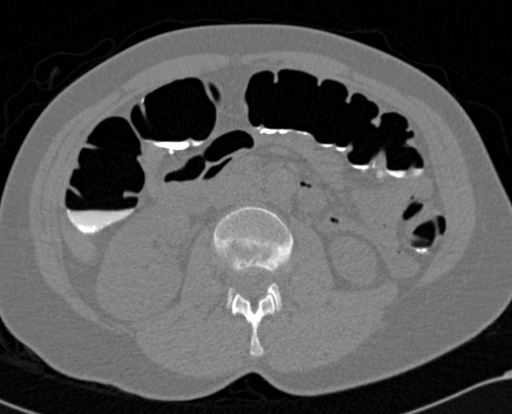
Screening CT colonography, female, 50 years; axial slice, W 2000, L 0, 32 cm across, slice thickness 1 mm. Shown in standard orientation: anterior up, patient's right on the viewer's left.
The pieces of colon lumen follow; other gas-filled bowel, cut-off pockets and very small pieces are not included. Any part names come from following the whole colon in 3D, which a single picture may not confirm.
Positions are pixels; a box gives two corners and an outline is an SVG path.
Patient supine (lying on the back): fluid settles along the back wall.
Level: about 6 cm above the top of the iliac crests. 5 separate pieces of colon lumen.
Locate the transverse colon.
On the patient's right, x1=131 y1=78 x2=215 y2=152, 4.0 cm wide, about 10% fluid, contrast-tagged, about 1550 HU, fluid at x1=147 y1=137 x2=202 y2=152; on the patient's left, outline M281 70L308 74L316 79L318 87L325 80L343 85L347 104L354 94L362 95L377 108L369 121L376 128L383 114L403 117L407 124L404 130L412 132V136L402 145L416 151L422 171L402 177L387 174L383 147L371 156L367 162L370 166L363 170L353 167L349 160L348 154L354 147L351 142L340 151L322 146L308 131H258L249 119V82L255 74L268 71L276 84Z, 3.5 cm wide, about 10% fluid, tagged bright, near 680 HU, fluid at x1=254 y1=124 x2=307 y2=134, x1=321 y1=143 x2=345 y2=151, x1=352 y1=163 x2=370 y2=170 and x1=386 y1=166 x2=422 y2=177.
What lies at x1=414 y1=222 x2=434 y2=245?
Descending colon, 0.9 cm wide, gas-filled, no fluid.
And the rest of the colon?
Ascending colon, on the patient's right, x1=66 y1=117 x2=143 y2=233, 3.2 cm wide, 20% of it is fluid, tagged (600 HU), up to 17 mm deep, fluid at x1=67 y1=207 x2=132 y2=233.
Descending colon, on the patient's left, x1=403 y1=204 x2=421 y2=218, 0.5 cm wide, gas-filled, no fluid.